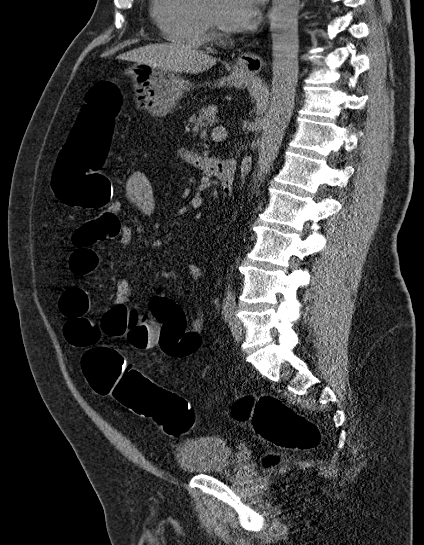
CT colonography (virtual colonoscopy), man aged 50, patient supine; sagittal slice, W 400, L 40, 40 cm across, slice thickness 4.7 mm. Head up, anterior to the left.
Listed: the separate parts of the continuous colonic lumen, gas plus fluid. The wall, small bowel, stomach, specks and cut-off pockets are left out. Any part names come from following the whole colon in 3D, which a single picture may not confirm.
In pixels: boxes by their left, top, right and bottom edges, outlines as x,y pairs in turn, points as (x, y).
The plane lies 2 cm left of the midline. 5 separate pieces of colon lumen.
1. Transverse colon near the left colic (splenic) flexure: outline (99,84,109,84,116,90,118,108,115,114,109,114,112,126,100,164,80,170,76,175,104,177,109,183,109,197,102,205,72,205,67,194,61,198,57,196,53,178,61,152,70,141,83,107,97,107,86,98); 3.6 cm wide; gas, with bright residue at its wall.
2. Sigmoid colon: (l=82, t=348, r=122, b=394); 3.3 cm wide; gas, with bright residue at its wall.
3. Sigmoid colon: outline (132,370,159,389,181,398,186,403,186,411,192,412,192,424,183,431,170,433,164,428,166,421,164,417,158,422,153,413,139,413,121,402,114,395,114,391); 3.0 cm wide; no fluid.
4. Rectosigmoid region: (l=237, t=402, r=250, b=416); 1.0 cm wide; gas only.
5. Rectum near the sigmoid colon: outline (268,398,280,403,298,418,313,426,318,433,317,442,303,448,297,445,282,445,258,431,253,418,259,402); 3.3 cm wide; no fluid.